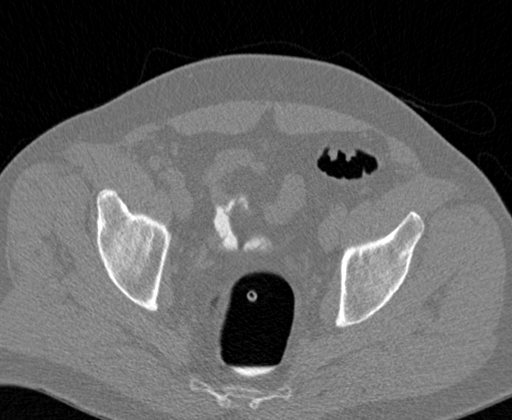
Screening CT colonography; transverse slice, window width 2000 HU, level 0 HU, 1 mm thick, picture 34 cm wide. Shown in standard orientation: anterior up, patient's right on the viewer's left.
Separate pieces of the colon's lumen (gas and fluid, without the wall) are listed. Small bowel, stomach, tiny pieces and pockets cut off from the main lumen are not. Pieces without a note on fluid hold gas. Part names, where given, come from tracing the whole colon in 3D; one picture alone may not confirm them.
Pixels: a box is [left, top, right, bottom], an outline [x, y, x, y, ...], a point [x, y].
Patient supine (face up): fluid settles along the posterior wall.
Height: about 12 cm below the iliac crests. Colon lumen: 2 pieces.
Rectum, near the midline, at [221, 273, 293, 375]: 4.2 cm wide, fluid fills about 5%, tagged bright, near 720 HU, up to 9 mm deep, fluid at [230, 363, 276, 375]. Sigmoid colon, on the patient's left, at outline [326, 150, 326, 154, 331, 162, 338, 158, 339, 151, 344, 155, 346, 162, 349, 162, 352, 157, 355, 157, 359, 151, 374, 158, 376, 166, 369, 172, 367, 172, 363, 166, 360, 176, 357, 177, 347, 178, 344, 175, 340, 177, 330, 175, 318, 166, 318, 161, 324, 155]: 1.1 cm wide.
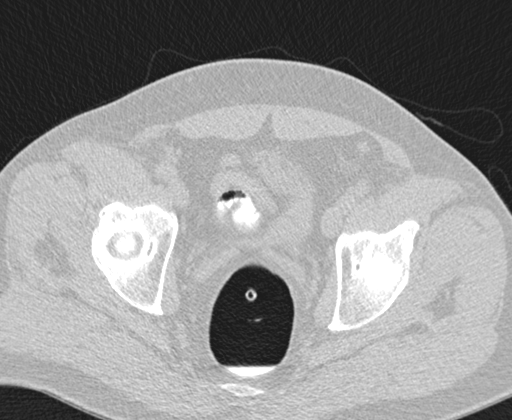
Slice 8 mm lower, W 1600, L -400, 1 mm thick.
Colon lumen: one piece.
Rectum, near the midline, at [210, 267, 293, 375]: 5.3 cm wide, 5% of it is fluid, contrast-tagged, about 750 HU, up to 8 mm deep, fluid at [225, 364, 275, 375].
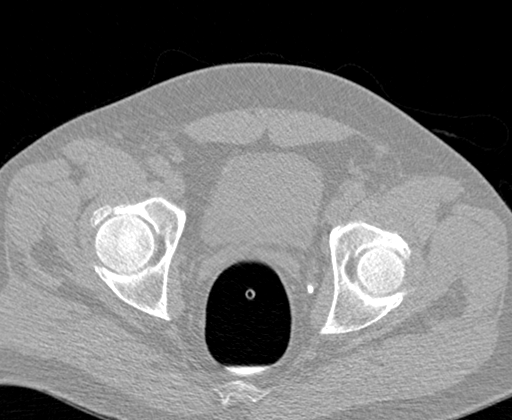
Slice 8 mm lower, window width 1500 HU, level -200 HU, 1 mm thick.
The open lumen of the colon shows in one place.
Rectum, near the midline, at [206, 263, 290, 374]: 5.5 cm wide, fluid fills about 5%, tagged bright, near 560 HU, up to 8 mm deep, fluid at [223, 363, 272, 374].